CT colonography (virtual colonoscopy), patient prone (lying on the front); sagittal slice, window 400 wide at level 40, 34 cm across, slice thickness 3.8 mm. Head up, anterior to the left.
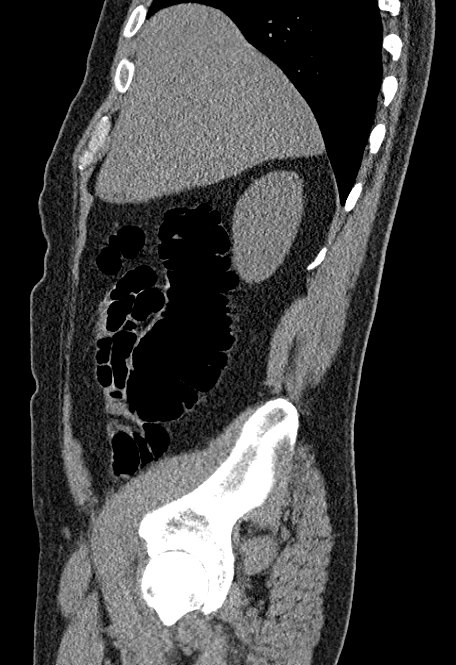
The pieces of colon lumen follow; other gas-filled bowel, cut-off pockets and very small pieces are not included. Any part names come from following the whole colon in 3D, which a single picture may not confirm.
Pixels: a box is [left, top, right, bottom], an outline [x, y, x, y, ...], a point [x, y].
The plane lies 9 cm right of the midline. 3 separate pieces of colon lumen.
| Part | Place | Width | Content |
| --- | --- | --- | --- |
| transverse colon near the hepatic flexure | [98, 250, 119, 272] | 1.4 cm | no fluid |
| transverse colon near the hepatic flexure | [118, 228, 142, 255] | 1.6 cm | filled with gas |
| stretch from the ascending colon to the cecum | outline [202, 205, 207, 215, 218, 214, 207, 229, 219, 227, 227, 239, 226, 248, 212, 254, 228, 261, 223, 271, 235, 278, 217, 292, 225, 301, 230, 341, 213, 350, 224, 355, 221, 366, 206, 363, 218, 370, 206, 388, 177, 379, 195, 394, 190, 405, 183, 398, 176, 417, 148, 419, 129, 398, 137, 369, 134, 352, 158, 322, 171, 317, 166, 314, 173, 303, 169, 273, 176, 269, 166, 265, 171, 257, 160, 250, 185, 238, 180, 231, 162, 237, 160, 229] | 4.6 cm | gas-filled, no fluid |